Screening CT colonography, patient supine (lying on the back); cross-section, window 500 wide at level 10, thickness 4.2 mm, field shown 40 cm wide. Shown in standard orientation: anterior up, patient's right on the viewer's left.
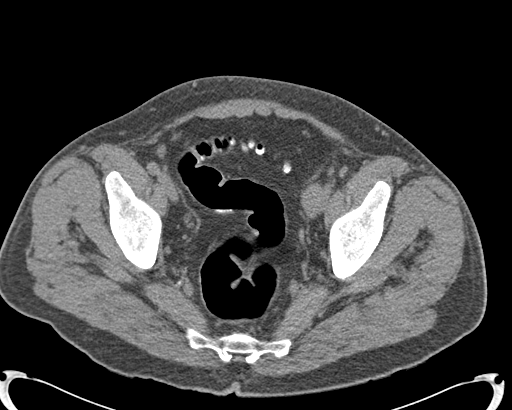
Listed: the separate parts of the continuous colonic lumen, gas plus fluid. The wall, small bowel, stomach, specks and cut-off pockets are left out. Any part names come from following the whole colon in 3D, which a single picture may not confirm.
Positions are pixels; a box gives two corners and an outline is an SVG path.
Height: about 11 cm below the iliac crests. 2 separate pieces of colon lumen.
Sigmoid colon, across the midline, at outline M188 154L195 159L192 164L194 169L206 167L219 174L216 184L219 188L231 181L246 180L273 192L281 205L283 226L279 239L268 242L259 229L250 224L249 218L255 213L252 208L210 206L199 200L185 182L181 171Z: 2.2 cm wide, gas only. Upper rectum or lowest sigmoid colon, near the midline, at outline M219 251L226 255L238 271L227 282L233 292L240 288L243 281L252 289L257 288L254 277L261 270L266 269L273 274L271 291L259 313L252 316H222L208 306L203 291L202 269L207 260Z: 2.3 cm wide, no fluid.
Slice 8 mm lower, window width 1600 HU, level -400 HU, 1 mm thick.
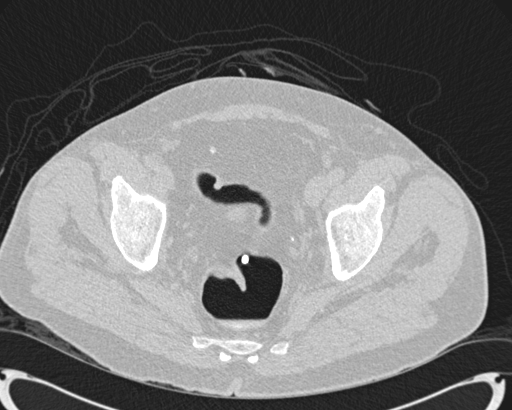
Colon lumen: 2 pieces.
Sigmoid colon, near the midline, at outline M203 174L214 178L212 187L215 191L220 190L222 187L238 185L256 193L264 201V205L254 200H234L233 202L220 201L206 195L202 191L199 182Z: 1.2 cm wide, filled with gas. Upper rectum or lowest sigmoid colon, near the midline, at x1=202 y1=256 x2=281 y2=328: 2.9 cm wide, about 10% fluid, not tagged, about 100 HU, up to 9 mm deep, fluid at x1=221 y1=318 x2=265 y2=328.
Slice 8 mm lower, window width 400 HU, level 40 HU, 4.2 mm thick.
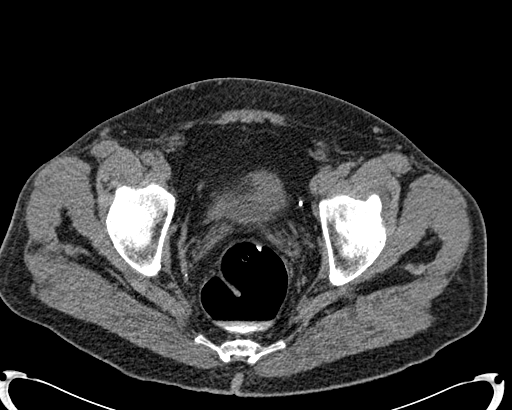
One piece of colon lumen.
Rectum near the sigmoid colon, near the midline, at x1=202 y1=245 x2=286 y2=334: 3.7 cm wide, fluid fills about 15%, near 150 HU, up to 14 mm deep, fluid at x1=212 y1=317 x2=273 y2=334.